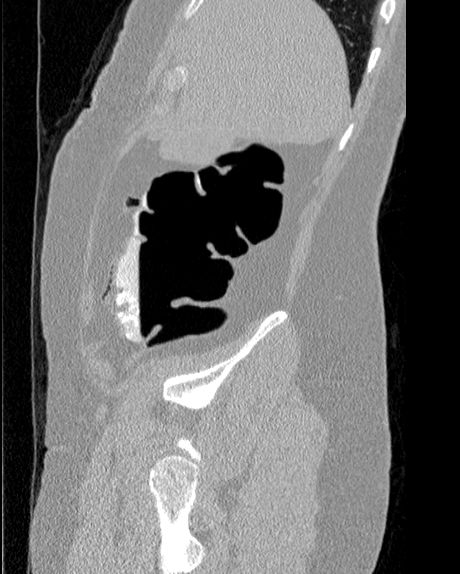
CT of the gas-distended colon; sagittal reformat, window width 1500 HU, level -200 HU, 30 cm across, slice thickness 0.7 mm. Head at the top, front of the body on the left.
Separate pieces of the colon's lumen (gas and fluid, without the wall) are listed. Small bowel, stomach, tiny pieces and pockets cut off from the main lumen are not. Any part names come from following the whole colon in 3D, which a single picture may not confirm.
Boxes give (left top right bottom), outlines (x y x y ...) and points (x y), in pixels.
The fluid lies against the front wall of the bowel, so the patient is prone.
The plane lies 10 cm right of the midline. Colon lumen: one piece.
1. Stretch from the ascending colon to the cecum: outline (252 145 275 152 282 163 282 182 262 182 281 195 277 226 252 243 236 224 234 231 247 246 236 256 207 242 210 259 231 267 224 293 210 300 181 295 169 302 176 310 217 308 223 321 205 332 150 345 161 323 140 340 125 337 116 313 114 273 126 238 134 233 134 214 155 212 143 209 143 195 164 174 191 172 195 192 205 196 199 172 213 167 225 175 233 165 220 166 218 158); 5.3 cm wide; fluid fills about 10%, tagged bright, near 360 HU, up to 22 mm deep, fluid at (142 193 148 209) and (114 211 146 340).